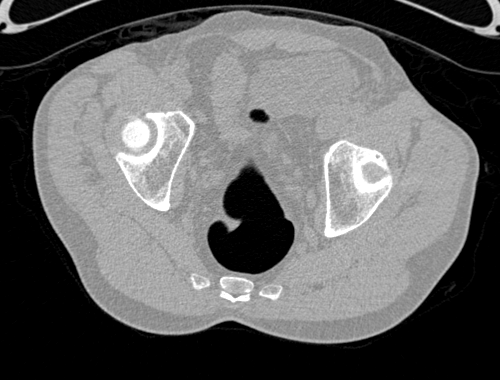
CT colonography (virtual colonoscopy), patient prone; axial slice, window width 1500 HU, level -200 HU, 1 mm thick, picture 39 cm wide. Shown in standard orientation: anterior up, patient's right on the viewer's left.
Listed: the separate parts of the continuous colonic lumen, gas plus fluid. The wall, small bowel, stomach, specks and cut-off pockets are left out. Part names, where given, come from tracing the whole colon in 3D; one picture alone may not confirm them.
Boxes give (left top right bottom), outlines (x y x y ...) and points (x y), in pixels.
The slice lies about 12 cm below the top of the iliac crests. The open lumen of the colon shows in one place.
Colon, near the midline, at outline (250 168 262 177 283 217 293 227 286 253 271 267 255 273 224 266 213 254 208 240 210 227 216 222 223 224 228 233 241 224 240 217 227 213 225 194 242 171): 4.2 cm wide, gas-filled, no fluid.